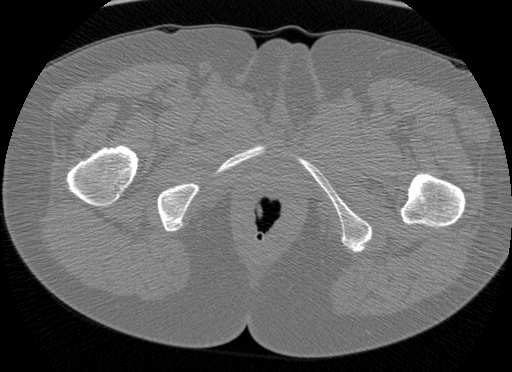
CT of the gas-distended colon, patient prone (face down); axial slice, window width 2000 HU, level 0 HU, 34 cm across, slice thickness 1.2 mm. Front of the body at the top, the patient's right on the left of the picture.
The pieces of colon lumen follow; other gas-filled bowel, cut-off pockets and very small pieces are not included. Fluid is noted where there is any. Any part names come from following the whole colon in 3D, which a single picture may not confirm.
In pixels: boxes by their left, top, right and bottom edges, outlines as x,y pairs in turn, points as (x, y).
Height: about 17 cm below the top of the iliac crests. Colon lumen: one piece.
Rectum at outline (265,198,268,200,269,203,273,201,278,202,279,210,277,212,278,216,268,227,268,229,264,232,262,230,258,230,256,222,257,219,260,221,264,216,264,211,261,202): 0.9 cm wide.